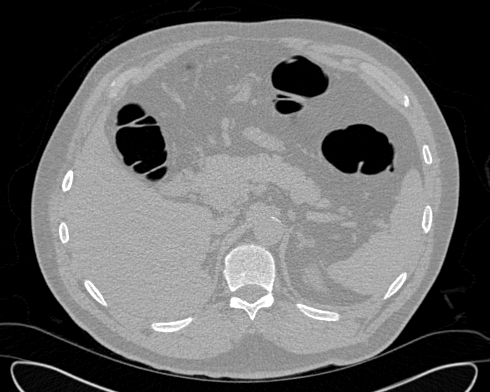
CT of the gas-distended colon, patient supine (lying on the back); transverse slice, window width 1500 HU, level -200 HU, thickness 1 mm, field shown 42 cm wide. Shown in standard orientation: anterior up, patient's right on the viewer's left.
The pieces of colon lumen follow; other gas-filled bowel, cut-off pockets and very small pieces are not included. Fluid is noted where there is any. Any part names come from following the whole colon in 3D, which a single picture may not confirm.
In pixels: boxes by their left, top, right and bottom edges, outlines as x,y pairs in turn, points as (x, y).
Level: about 15 cm above the top of the iliac crests. The open lumen of the colon shows in 7 places.
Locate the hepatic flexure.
On the patient's right, (l=116, t=126, r=166, b=172), 2.9 cm wide; on the patient's right, (l=118, t=104, r=143, b=124), 1.4 cm wide; on the patient's right, (l=136, t=117, r=155, b=123), 0.6 cm wide; hepatic flexure running into the ascending colon, on the patient's right, (l=147, t=167, r=165, b=179), 0.7 cm wide.
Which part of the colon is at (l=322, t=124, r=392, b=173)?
Descending colon running into the splenic flexure, 3.2 cm wide.
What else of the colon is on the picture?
Transverse colon, on the patient's left, (l=272, t=56, r=327, b=96), 3.0 cm wide.
Transverse colon near the splenic flexure, on the patient's left, (l=276, t=101, r=300, b=113), 1.1 cm wide.